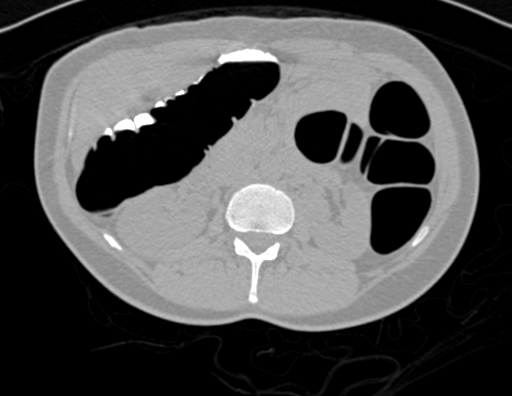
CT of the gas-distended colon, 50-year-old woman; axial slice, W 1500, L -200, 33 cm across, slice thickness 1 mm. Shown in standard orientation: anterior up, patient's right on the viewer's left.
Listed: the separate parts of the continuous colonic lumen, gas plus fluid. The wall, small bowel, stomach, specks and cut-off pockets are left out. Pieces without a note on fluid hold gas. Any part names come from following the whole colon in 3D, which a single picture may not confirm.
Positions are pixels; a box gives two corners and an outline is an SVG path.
Patient prone (face down): fluid settles along the anterior wall.
Level: about 8 cm above the iliac crests. 6 separate pieces of colon lumen.
1. Transverse colon running into the hepatic flexure, on the patient's right: outline M246 49L273 56L278 80L261 98L250 97L242 116L230 117L232 123L227 131L202 149L203 156L186 174L125 197L111 207L88 210L81 205L77 183L89 152L97 149L106 129L136 117L135 133H139V114H148L154 124L157 120L151 110L164 108L169 100L185 95L190 86L220 67L222 55Z; 4.2 cm wide; 10% of it is fluid, tagged bright, near 1320 HU, up to 12 mm deep, fluid at x1=219 y1=49 x2=276 y2=66, x1=138 y1=113 x2=152 y2=127 and x1=104 y1=117 x2=136 y2=136.
2. Sigmoid colon, on the patient's left: x1=295 y1=111 x2=345 y2=162; 2.9 cm wide.
3. Sigmoid colon, on the patient's left: outline M352 124H354L360 130L361 137L352 157L344 161L342 159V155L349 138Z; 0.8 cm wide.
4. Sigmoid colon, on the patient's left: x1=361 y1=137 x2=433 y2=183; 2.6 cm wide.
5. Transverse colon, on the patient's left: x1=370 y1=82 x2=428 y2=137; 3.1 cm wide.
6. Descending colon, on the patient's left: x1=371 y1=188 x2=430 y2=253; 3.2 cm wide.